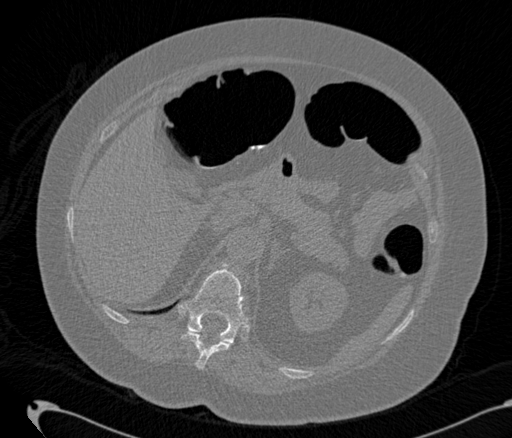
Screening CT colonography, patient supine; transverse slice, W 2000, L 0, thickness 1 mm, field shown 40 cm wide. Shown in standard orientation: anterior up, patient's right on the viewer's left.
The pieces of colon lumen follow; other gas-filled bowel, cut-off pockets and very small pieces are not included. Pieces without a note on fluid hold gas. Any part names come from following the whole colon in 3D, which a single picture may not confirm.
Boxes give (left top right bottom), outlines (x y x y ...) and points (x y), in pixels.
Height: about 14 cm above the top of the iliac crests. 4 separate pieces of colon lumen.
| Part | Side | Place | Width | Content |
| --- | --- | --- | --- | --- |
| transverse colon running into the hepatic flexure | across the midline | (164 69 294 168) | 5.7 cm | a little fluid, contrast-tagged, about 440 HU, up to 5 mm deep, fluid at (249 144 265 149) |
| transverse colon | on the patient's left | outline (346 82 382 93 412 122 419 144 402 162 390 161 380 154 366 135 350 137 342 124 338 127 343 136 339 145 326 145 311 135 305 110 312 96 322 87) | 3.9 cm | gas |
| descending colon near the left colic (splenic) flexure | on the patient's left | (373 256 388 271) | 0.9 cm | gas |
| descending colon | on the patient's left | (385 225 422 273) | 2.6 cm | gas |